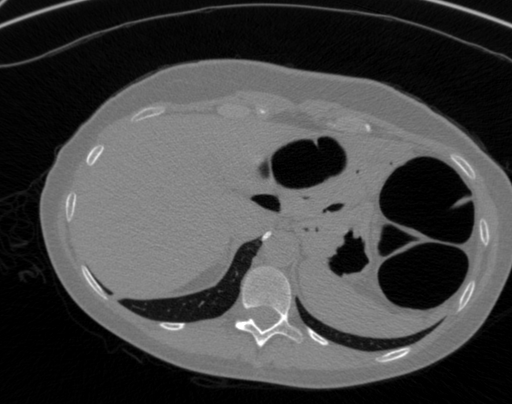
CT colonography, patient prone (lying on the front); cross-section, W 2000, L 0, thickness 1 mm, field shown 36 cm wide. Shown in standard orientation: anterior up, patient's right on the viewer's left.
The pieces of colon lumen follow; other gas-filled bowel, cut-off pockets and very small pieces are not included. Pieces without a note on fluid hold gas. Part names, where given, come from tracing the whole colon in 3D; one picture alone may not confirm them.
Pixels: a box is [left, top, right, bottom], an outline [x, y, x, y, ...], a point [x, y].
Height: about 18 cm above the iliac crests. 4 separate pieces of colon lumen.
1. Colon, on the patient's left: [272, 138, 344, 187]; 3.2 cm wide.
2. Colon, on the patient's left: outline [387, 226, 391, 226, 397, 229, 407, 236, 409, 236, 411, 239, 394, 248, 388, 253, 383, 254, 379, 248, 379, 245, 382, 240, 384, 228]; 1.5 cm wide.
3. Colon, on the patient's left: [379, 243, 467, 308]; 4.3 cm wide.
4. Colon, on the patient's left: [380, 157, 473, 242]; 4.6 cm wide.